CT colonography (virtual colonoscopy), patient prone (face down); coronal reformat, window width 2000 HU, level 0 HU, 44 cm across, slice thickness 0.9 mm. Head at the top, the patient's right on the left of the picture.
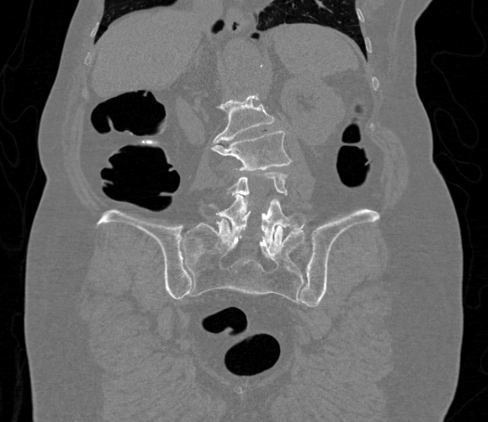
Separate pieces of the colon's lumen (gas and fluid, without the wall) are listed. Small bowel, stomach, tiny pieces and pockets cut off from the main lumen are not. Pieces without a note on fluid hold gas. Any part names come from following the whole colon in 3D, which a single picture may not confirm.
Boxes give (left top right bottom), outlines (x y x y ...) and points (x y), in pixels.
Colon lumen: 6 pieces.
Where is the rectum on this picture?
Rectum near the sigmoid colon, near the midline, (203 307 246 333), 1.8 cm wide; near the midline, (225 334 279 375), 3.0 cm wide.
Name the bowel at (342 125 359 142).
Descending colon near the splenic flexure, 1.3 cm wide.
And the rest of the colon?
Right colic (hepatic) flexure, on the patient's right, (91 91 164 134), 3.4 cm wide.
Upper cecum or lowest ascending colon, on the patient's right, (101 146 179 210), 4.9 cm wide.
Descending colon, on the patient's left, (337 146 368 186), 2.4 cm wide.